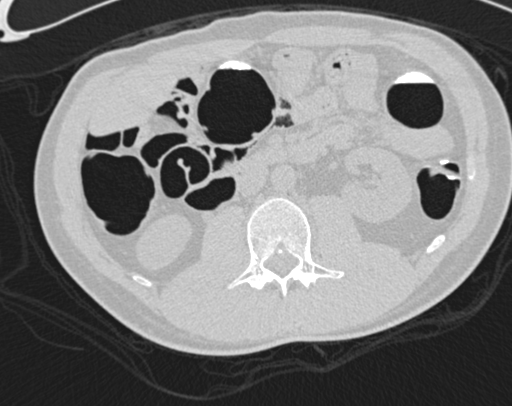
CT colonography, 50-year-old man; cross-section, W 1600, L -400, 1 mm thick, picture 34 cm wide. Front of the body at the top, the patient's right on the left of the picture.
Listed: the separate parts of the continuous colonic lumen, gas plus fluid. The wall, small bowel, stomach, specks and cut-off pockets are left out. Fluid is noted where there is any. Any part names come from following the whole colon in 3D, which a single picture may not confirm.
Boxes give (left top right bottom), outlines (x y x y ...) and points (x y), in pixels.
Patient prone (face down): fluid settles along the anterior wall.
Level: about 8 cm above the iliac crests. 4 separate pieces of colon lumen.
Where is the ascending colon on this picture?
On the patient's right, (82 153 153 233), 4.2 cm wide.
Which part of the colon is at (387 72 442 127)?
Transverse colon, 3.3 cm wide, 15% of it is fluid, contrast-tagged, about 990 HU, up to 9 mm deep, fluid at (395 72 432 84).
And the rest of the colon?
Transverse colon, on the patient's right, (198 61 274 143), 4.2 cm wide, 5% of it is fluid, contrast-tagged, about 960 HU, up to 7 mm deep, fluid at (219 61 251 70).
Descending colon near the splenic flexure, on the patient's left, outline (424 169 427 170 429 177 440 174 448 180 457 180 459 182 458 186 454 187 454 195 450 208 442 217 434 218 428 215 423 208 417 177), 2.2 cm wide.